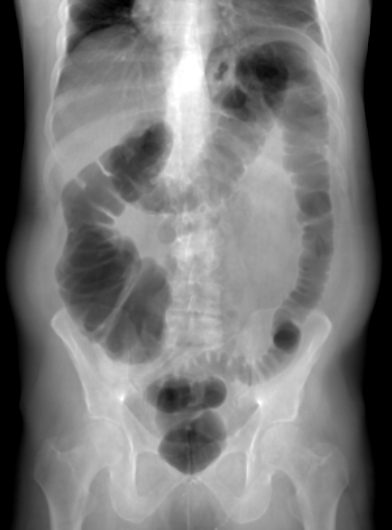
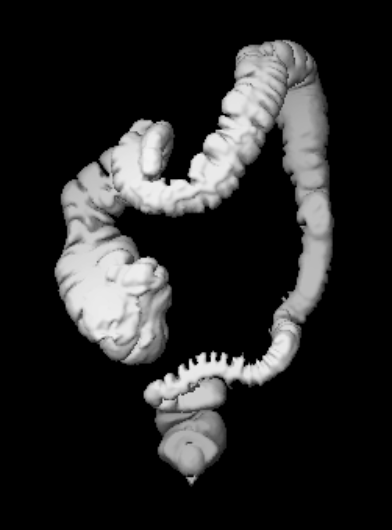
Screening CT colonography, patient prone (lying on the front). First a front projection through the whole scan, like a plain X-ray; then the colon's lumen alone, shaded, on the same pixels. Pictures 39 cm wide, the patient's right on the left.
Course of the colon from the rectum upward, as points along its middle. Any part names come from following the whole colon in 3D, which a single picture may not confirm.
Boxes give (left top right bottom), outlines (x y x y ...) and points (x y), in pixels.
Rectum: (192 484) to (192 460) to (204 436) to (196 419).
Rectosigmoid region: (196 419) to (169 405) to (195 392).
Sigmoid colon: (195 392) to (215 392) to (185 401) to (154 395) to (184 381) to (220 369) to (257 374) to (285 347).
Junction of the sigmoid and descending colon: (285 347) to (287 336) to (291 312) to (306 298).
Descending colon: (306 298) to (315 262) to (318 223) to (313 197) to (304 159) to (302 121) to (294 89) to (292 81).
Left colic (splenic) flexure: (292 81) to (276 62) to (256 74).
Transverse colon: (256 74) to (260 97) to (242 127) to (224 162) to (199 193) to (162 199) to (134 177).
Right colic (hepatic) flexure: (134 177) to (152 142) to (154 150) to (149 158).
Ascending colon: (149 158) to (124 182) to (92 202) to (91 242) to (95 273).
Upper cecum or lowest ascending colon: (95 273) to (105 299).
Cecum: (105 299) to (132 322).
Centerline length 146 cm. Gas 1,920 mL, fluid 50 mL. The largest share of the fluid, 30 mL, is in the cecum. The lumen is widest in the ascending colon (5.6 cm). Above the iliac crests, the splenic flexure rises 24 cm and the hepatic flexure 16 cm.